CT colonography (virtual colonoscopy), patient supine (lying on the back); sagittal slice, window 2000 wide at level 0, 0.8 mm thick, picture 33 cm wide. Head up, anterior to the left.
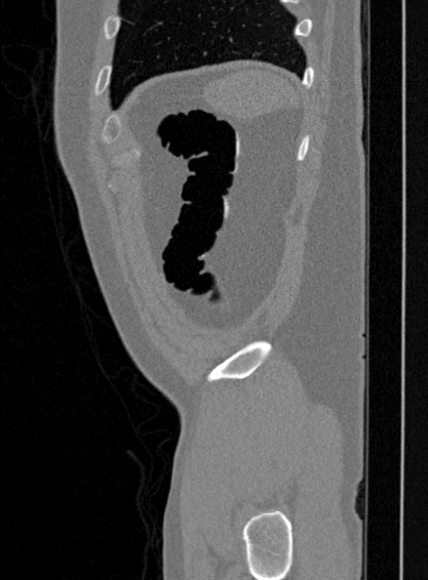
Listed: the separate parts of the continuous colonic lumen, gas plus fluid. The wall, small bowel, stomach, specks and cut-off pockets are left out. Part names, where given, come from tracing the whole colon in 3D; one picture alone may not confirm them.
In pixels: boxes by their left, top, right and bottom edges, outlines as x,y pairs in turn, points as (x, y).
The plane lies 14 cm left of the midline. One piece of colon lumen.
| Part | Place | Width | Content |
| --- | --- | --- | --- |
| descending colon running into the left colic (splenic) flexure | outline (197,110,226,122,234,132,233,168,227,172,231,183,220,196,226,199,227,215,214,232,209,249,196,257,203,262,198,274,209,274,213,283,201,293,193,292,192,287,178,288,167,280,163,252,173,237,181,208,192,203,182,197,188,177,196,174,190,170,189,161,209,153,205,150,185,158,181,153,177,156,169,150,169,140,163,146,158,133,169,115,187,116) | 3.1 cm | under 5% fluid, tagged (400 HU), up to 5 mm deep, fluid at (l=222, t=198, r=228, b=217) |